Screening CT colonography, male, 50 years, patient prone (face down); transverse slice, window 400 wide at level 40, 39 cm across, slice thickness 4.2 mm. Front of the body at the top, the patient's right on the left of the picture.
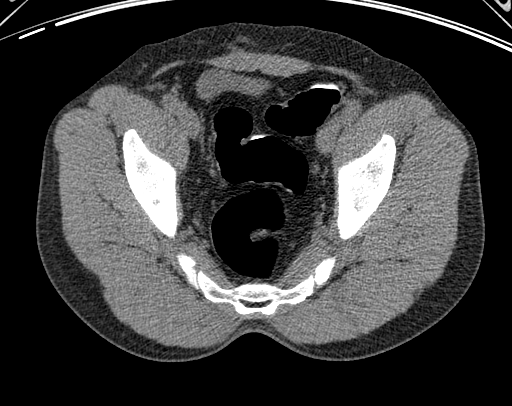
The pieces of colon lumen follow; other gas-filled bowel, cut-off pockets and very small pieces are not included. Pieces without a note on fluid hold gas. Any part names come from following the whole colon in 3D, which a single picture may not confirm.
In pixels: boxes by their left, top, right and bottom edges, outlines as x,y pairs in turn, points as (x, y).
The slice lies about 10 cm below the top of the iliac crests. The open lumen of the colon shows in 3 places.
1. Rectum, near the midline: outline (256,195,273,200,277,208,273,217,274,208,258,206,257,221,243,226,254,247,272,251,264,275,230,264,219,253,213,232,217,214,228,203); 2.4 cm wide.
2. Sigmoid colon near the rectum, across the midline: outline (232,109,244,112,250,120,249,131,238,140,241,148,252,141,271,137,303,157,307,169,300,189,294,190,279,179,233,181,223,175,217,156,219,133,216,120,222,112); 3.2 cm wide; gas, with bright residue at its wall.
3. Sigmoid colon, on the patient's left: outline (319,84,335,86,338,97,330,103,327,112,311,131,303,134,287,133,268,123,267,113,272,107,278,107,283,112,291,107,290,102,297,96,311,92,312,87); 2.5 cm wide; about 5% fluid, contrast-tagged, about 420 HU, up to 6 mm deep, fluid at (l=312, t=84, r=337, b=91).